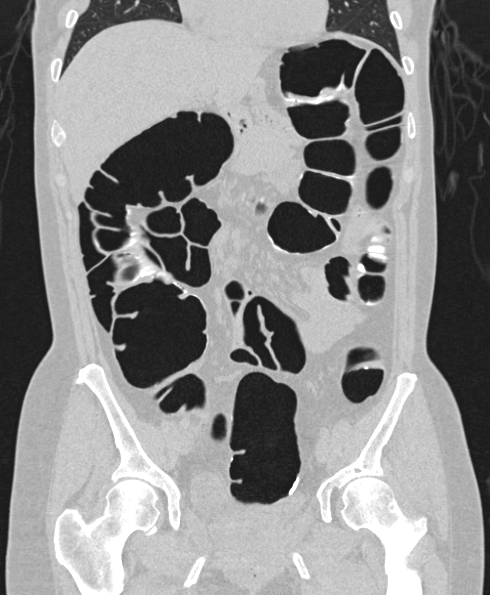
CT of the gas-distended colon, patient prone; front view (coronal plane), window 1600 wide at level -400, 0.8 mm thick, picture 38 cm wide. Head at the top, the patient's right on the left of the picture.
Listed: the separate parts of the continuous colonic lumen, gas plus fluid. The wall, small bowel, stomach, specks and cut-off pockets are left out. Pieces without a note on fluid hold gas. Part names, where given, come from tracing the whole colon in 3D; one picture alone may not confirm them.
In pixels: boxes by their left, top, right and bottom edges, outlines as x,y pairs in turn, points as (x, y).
18 separate pieces of colon lumen.
Stretch from the transverse colon to the ascending colon, on the patient's right, at outline (179,112,195,113,199,123,203,113,223,119,232,136,230,154,217,173,202,184,195,182,193,173,185,175,190,192,181,200,169,201,163,190,159,189,157,195,160,200,154,206,145,206,140,202,126,203,126,227,123,228,126,229,128,237,117,248,104,249,97,237,99,229,124,229,97,220,98,215,110,218,112,215,93,208,86,200,87,188,94,187,90,183,91,178,99,171,117,184,119,180,104,170,102,164,126,142,168,118,175,119): 4.8 cm wide, gas-filled; some tagged residue lies along the wall. Cecum near the ascending colon, on the patient's right, at (l=113, t=280, r=205, b=387): 5.6 cm wide, gas, with bright residue at its wall. Cecum, on the patient's right, at (l=160, t=374, r=203, b=412): 2.1 cm wide. Upper rectum or lowest sigmoid colon, near the midline, at (l=213, t=415, r=224, b=437): 0.9 cm wide. Sigmoid colon, near the midline, at (l=230, t=372, r=300, b=503): 4.7 cm wide, gas, with bright residue at its wall. Transverse colon, on the patient's left, at (l=268, t=202, r=335, b=252): 3.5 cm wide, gas, with bright residue at its wall. Left colic (splenic) flexure running into the transverse colon, on the patient's left, at (l=280, t=40, r=365, b=96): 3.5 cm wide, gas, with bright residue at its wall. Transverse colon, on the patient's left, at (l=287, t=101, r=348, b=138): 2.6 cm wide, gas-filled; some tagged residue lies along the wall. Transverse colon, on the patient's left, at (l=299, t=171, r=350, b=213): 2.8 cm wide, gas-filled; some tagged residue lies along the wall. Transverse colon, on the patient's left, at (l=304, t=140, r=354, b=174): 2.5 cm wide. Junction of the sigmoid and descending colon, on the patient's left, at (l=342, t=369, r=382, b=401): 2.2 cm wide. Junction of the sigmoid and descending colon, on the patient's left, at outline (355,349,369,349,372,351,364,356,365,359,363,361,349,365,348,356,351,351): 1.1 cm wide. Descending colon running into the left colic (splenic) flexure, on the patient's left, at (l=355, t=49, r=403, b=123): 3.7 cm wide. Descending colon, on the patient's left, at (l=359, t=275, r=383, b=300): 1.7 cm wide. Descending colon, on the patient's left, at (l=361, t=255, r=384, b=271): 0.8 cm wide, gas-filled; some tagged residue lies along the wall. Descending colon near the left colic (splenic) flexure, on the patient's left, at (l=366, t=127, r=399, b=159): 2.2 cm wide. Descending colon near the left colic (splenic) flexure, on the patient's left, at (l=367, t=117, r=400, b=129): 0.4 cm wide. Descending colon, on the patient's left, at (l=367, t=167, r=391, b=207): 1.9 cm wide.